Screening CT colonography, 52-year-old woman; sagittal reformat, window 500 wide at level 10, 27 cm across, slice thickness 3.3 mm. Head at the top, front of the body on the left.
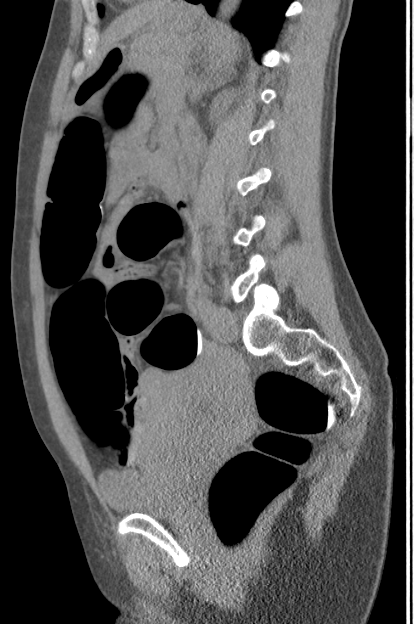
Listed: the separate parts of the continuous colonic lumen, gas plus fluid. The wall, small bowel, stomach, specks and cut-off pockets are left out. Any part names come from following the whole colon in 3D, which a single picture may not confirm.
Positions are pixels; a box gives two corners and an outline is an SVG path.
Patient supine (lying on the back): fluid settles along the posterior wall.
The plane lies 3 cm left of the midline. The open lumen of the colon shows in 9 places.
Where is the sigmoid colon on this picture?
x1=108 y1=281 x2=161 y2=334, 3.1 cm wide, gas only; x1=118 y1=203 x2=177 y2=259, 3.0 cm wide, filled with gas; x1=143 y1=315 x2=201 y2=368, 3.0 cm wide, about 5% fluid, contrast-tagged, about 500 HU, up to 5 mm deep, fluid at x1=195 y1=330 x2=201 y2=353.
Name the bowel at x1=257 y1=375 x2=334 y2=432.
Rectosigmoid region, 3.2 cm wide, about 5% fluid, tagged (320 HU), up to 7 mm deep, fluid at x1=324 y1=403 x2=334 y2=430.
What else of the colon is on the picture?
Transverse colon, x1=42 y1=118 x2=103 y2=285, 3.5 cm wide, filled with gas.
Transverse colon, x1=51 y1=282 x2=122 y2=433, 4.2 cm wide, gas-filled, no fluid.
Left colic (splenic) flexure, outline M126 79H136L141 85L138 95L136 96V99L126 116L116 119L111 115L108 108V103L113 92L119 87L123 80Z, 1.6 cm wide, gas-filled, no fluid.
Rectum, outline M252 452L291 467L294 476L258 508L247 528L232 539L224 538L211 511L212 487L229 462Z, 3.5 cm wide, filled with gas.
Rectum near the sigmoid colon, x1=257 y1=433 x2=307 y2=461, 1.4 cm wide, gas-filled, no fluid.